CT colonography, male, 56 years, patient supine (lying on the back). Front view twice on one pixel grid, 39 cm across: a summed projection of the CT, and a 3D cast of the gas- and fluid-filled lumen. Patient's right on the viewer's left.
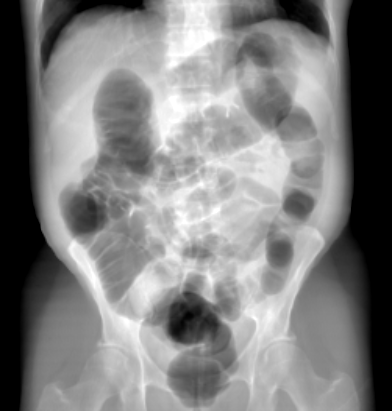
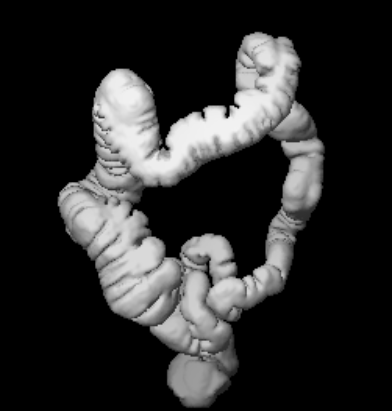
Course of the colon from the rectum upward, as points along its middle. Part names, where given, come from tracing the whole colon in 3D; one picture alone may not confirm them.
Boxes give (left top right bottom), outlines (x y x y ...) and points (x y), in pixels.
Rectum: (191 397) -> (196 359) -> (208 334) -> (190 336).
Upper rectum or lowest sigmoid colon: (190 336) -> (193 318) -> (202 319).
Sigmoid colon: (202 319) -> (173 305) -> (171 323) -> (198 337) -> (222 331) -> (207 327) -> (198 290) -> (189 276) -> (201 249) -> (221 266) -> (229 301) -> (221 304) -> (245 295) -> (275 283) -> (278 276).
Sigmoid-descending junction: (278 276) -> (280 254) -> (280 239) -> (289 222).
Descending colon: (289 222) -> (301 206) -> (297 194) -> (311 168) -> (299 137) -> (287 125) -> (261 97) -> (254 70).
Splenic flexure: (254 70) -> (264 46) -> (280 71) -> (279 82).
Transverse colon: (279 82) -> (263 110) -> (234 131) -> (196 141) -> (170 165) -> (138 148) -> (132 119).
Right colic (hepatic) flexure: (132 119) -> (124 93) -> (124 111).
Ascending colon: (124 111) -> (126 140) -> (126 169) -> (105 196) -> (81 214) -> (93 221) -> (120 246) -> (130 270).
Upper cecum or lowest ascending colon: (130 270) -> (144 300).
Cecum: (144 300) -> (146 292).
Length along the centre, lowest rectum to cecum: 182 cm. Lumen volume: 2,170 mL gas, 110 mL fluid. The lumen is widest in the ascending colon (4.5 cm). The splenic flexure is 18 cm and the hepatic flexure 13 cm above the top of the iliac crests.